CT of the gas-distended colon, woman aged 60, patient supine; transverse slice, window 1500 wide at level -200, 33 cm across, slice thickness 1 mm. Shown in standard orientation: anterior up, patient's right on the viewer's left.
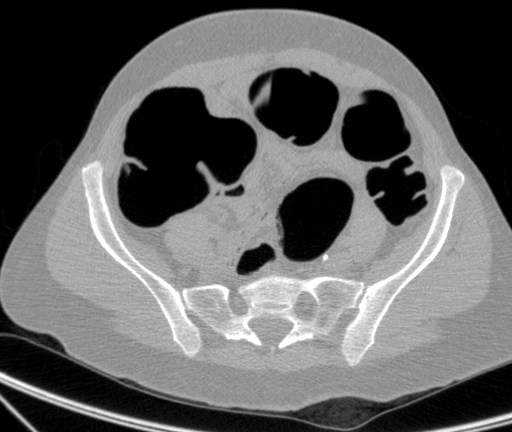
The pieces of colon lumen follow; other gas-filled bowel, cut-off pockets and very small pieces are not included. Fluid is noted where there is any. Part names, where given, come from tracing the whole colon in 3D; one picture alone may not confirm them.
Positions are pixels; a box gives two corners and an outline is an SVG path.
Level: about 4 cm below the top of the iliac crests. Colon lumen: 6 pieces.
Cecum near the ascending colon, on the patient's right, at outline M170 88L196 89L210 116L244 122L254 133L255 147L238 177L228 183L219 180L202 159L198 160L194 168L207 187L201 200L159 224L140 225L130 220L120 205L122 171L128 176L130 164L143 171L148 169L136 156L125 152L127 125L150 94Z: 5.1 cm wide. Transverse colon, near the midline, at x1=250 y1=73 x2=270 y2=99: 0.4 cm wide. Transverse colon, near the midline, at x1=256 y1=69 x2=337 y2=144: 3.9 cm wide. Sigmoid colon, on the patient's left, at x1=280 y1=178 x2=352 y2=259: 3.9 cm wide. Transverse colon, on the patient's left, at x1=342 y1=91 x2=409 y2=160: 3.7 cm wide. Junction of the sigmoid and descending colon, on the patient's left, at outline M405 156L411 163L402 169L403 174L409 176L418 172L422 174L424 180V187L415 191L410 199L414 200L423 195L425 203L414 213L405 216L400 223L395 224L387 218L375 201L383 197L385 191L381 189L371 195L367 187V176L374 168L387 169L394 161Z: 1.9 cm wide.